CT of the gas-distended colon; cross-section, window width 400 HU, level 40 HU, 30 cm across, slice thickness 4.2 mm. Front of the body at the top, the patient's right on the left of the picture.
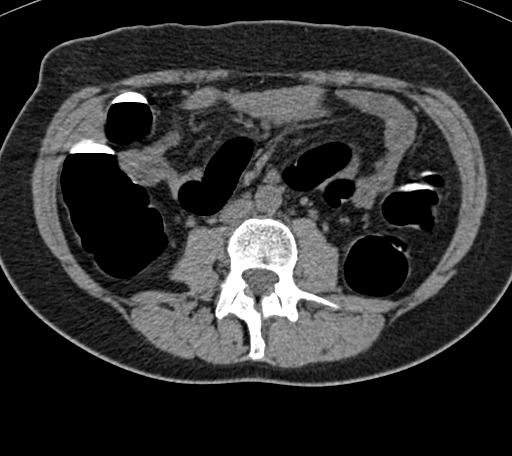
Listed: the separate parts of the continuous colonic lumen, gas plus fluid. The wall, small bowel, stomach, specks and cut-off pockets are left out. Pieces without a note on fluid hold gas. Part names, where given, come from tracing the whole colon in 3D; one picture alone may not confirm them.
Positions are pixels; a box gives two corners and an outline is an SVG path.
Patient prone (lying on the front): fluid settles along the anterior wall.
The slice lies about 5 cm above the top of the iliac crests. Colon lumen: 4 pieces.
1. Ascending colon, on the patient's right: outline M86 145L108 148L117 171L145 195L146 201H141L137 210L154 211L160 219V250L132 274L114 275L100 264L98 256L103 248L93 245L89 249L84 245L72 217L74 208L65 198L62 176L66 161L72 150Z; 3.8 cm wide; fluid fills about 5%, tagged bright, near 1000 HU, up to 6 mm deep, fluid at x1=71 y1=145 x2=112 y2=154.
2. Transverse colon, on the patient's right: x1=109 y1=93 x2=150 y2=141; 2.2 cm wide; fluid fills about 20%, tagged bright, near 1070 HU, up to 7 mm deep, fluid at x1=113 y1=93 x2=144 y2=104.
3. Descending colon, on the patient's left: x1=349 y1=240 x2=405 y2=293; 2.6 cm wide.
4. Transverse colon, on the patient's left: x1=384 y1=195 x2=428 y2=223; 1.6 cm wide.